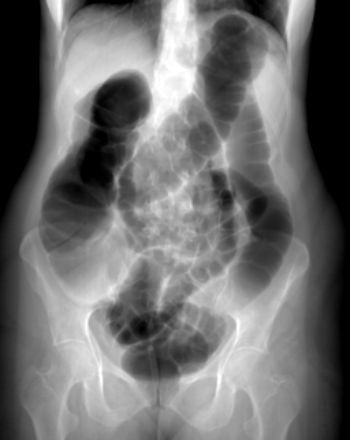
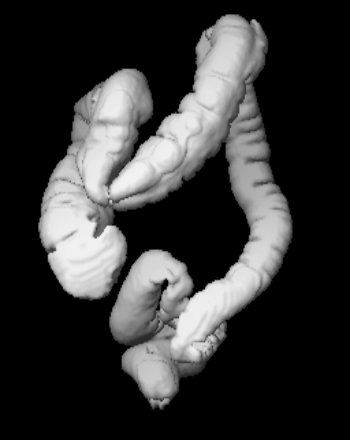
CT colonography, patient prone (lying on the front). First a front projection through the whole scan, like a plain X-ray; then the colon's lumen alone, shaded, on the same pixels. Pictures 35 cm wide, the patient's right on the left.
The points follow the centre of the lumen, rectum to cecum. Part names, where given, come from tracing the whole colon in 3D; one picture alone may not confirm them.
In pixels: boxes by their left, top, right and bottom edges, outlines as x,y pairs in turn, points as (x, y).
Rectum: (163, 399), (166, 366), (182, 346), (169, 333).
Rectosigmoid region: (169, 333), (139, 325), (137, 300).
Sigmoid colon: (137, 300), (151, 269), (180, 282), (169, 311), (192, 318), (210, 341), (188, 354), (192, 327), (219, 300), (237, 290).
Junction of the sigmoid and descending colon: (237, 290), (260, 263), (273, 230), (267, 219).
Descending colon: (267, 219), (253, 193), (247, 154), (236, 119), (226, 82), (225, 44).
Splenic flexure: (225, 44), (230, 33), (230, 65).
Transverse colon: (230, 65), (216, 100), (198, 133), (169, 161), (139, 185), (107, 191), (106, 153), (118, 118), (129, 91), (128, 96).
Hepatic flexure: (128, 96), (115, 108), (102, 129).
Ascending colon: (102, 129), (99, 167), (86, 186), (78, 199).
Upper cecum or lowest ascending colon: (78, 199), (72, 228).
Cecum: (72, 228), (79, 262), (84, 268).
The colon measures 150 cm along its middle. It holds 2,120 mL of gas and 220 mL of fluid. The largest share of the fluid, 100 mL, is in the cecum. The lumen is widest in the upper cecum or lowest ascending colon (5.4 cm). The splenic flexure is 19 cm and the hepatic flexure 11 cm above the top of the iliac crests.